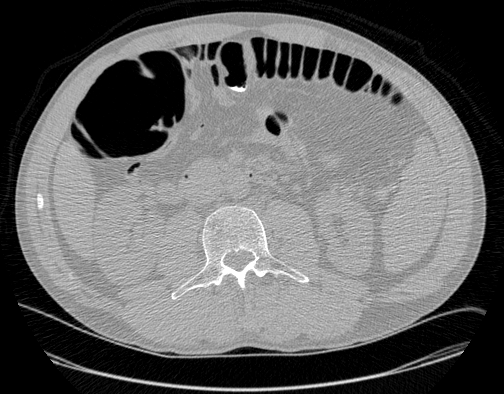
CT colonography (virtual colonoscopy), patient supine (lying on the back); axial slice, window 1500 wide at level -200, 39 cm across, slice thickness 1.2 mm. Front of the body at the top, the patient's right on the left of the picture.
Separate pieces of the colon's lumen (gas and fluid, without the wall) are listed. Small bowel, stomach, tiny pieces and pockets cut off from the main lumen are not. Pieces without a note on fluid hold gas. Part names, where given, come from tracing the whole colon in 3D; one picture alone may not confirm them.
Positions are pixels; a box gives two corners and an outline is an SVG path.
Height: about 5 cm above the top of the iliac crests. Colon lumen: 11 pieces.
Loop of colon, on the patient's right, at outline M72 124L101 157H95L88 154L85 148L73 136L71 129Z: 0.6 cm wide. Loop of colon, on the patient's right, at x1=76 y1=51 x2=184 y2=156: 5.5 cm wide. Loop of colon, near the midline, at x1=221 y1=42 x2=245 y2=85: 1.6 cm wide, gas, with bright residue at its wall. Loop of colon, near the midline, at outline M253 38L263 39L262 61L264 64L267 60L268 39L276 42V50L274 56V71L270 77H268L267 72L265 70L260 76L259 75V71L257 68L258 62L254 46L252 43Z: 0.8 cm wide. Loop of colon, on the patient's left, at x1=278 y1=43 x2=288 y2=77: 0.7 cm wide. Loop of colon, on the patient's left, at x1=291 y1=44 x2=301 y2=76: 0.7 cm wide. Loop of colon, on the patient's left, at x1=303 y1=47 x2=318 y2=78: 1.1 cm wide. Loop of colon, on the patient's left, at outline M323 50H327L334 53L329 66L328 74L323 77H319L320 62Z: 0.9 cm wide. Loop of colon, on the patient's left, at outline M338 54L350 57L341 84L336 82L333 74Z: 1.0 cm wide. Loop of colon, on the patient's left, at outline M354 59L364 62L370 68L371 74L359 88L356 90H351L347 88L346 84Z: 1.6 cm wide. Loop of colon, on the patient's left, at x1=372 y1=75 x2=381 y2=91: 0.6 cm wide.